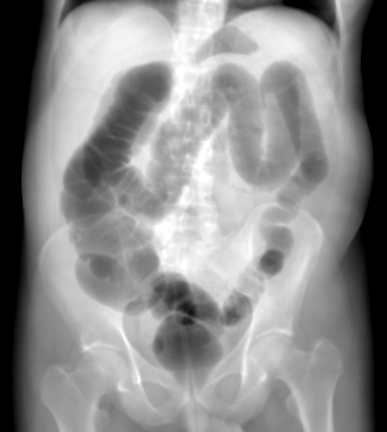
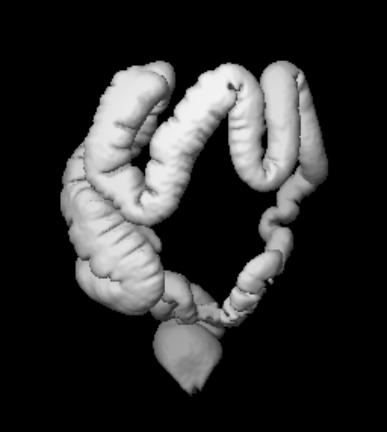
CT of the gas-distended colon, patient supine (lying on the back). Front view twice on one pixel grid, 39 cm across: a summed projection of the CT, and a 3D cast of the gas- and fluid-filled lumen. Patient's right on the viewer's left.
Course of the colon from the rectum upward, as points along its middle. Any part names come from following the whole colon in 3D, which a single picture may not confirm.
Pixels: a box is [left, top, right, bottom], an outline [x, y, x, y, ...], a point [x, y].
Rectum: [189, 386] -> [171, 354] -> [188, 336] -> [200, 324].
Upper rectum or lowest sigmoid colon: [200, 324] -> [188, 299] -> [163, 301].
Sigmoid colon: [163, 301] -> [167, 281] -> [183, 298] -> [185, 317] -> [213, 313] -> [232, 319] -> [243, 305] -> [253, 278] -> [274, 260] -> [278, 257].
Sigmoid-descending junction: [278, 257] -> [274, 235] -> [285, 211] -> [290, 195].
Descending colon: [290, 195] -> [314, 171] -> [307, 142] -> [296, 103] -> [293, 94].
Splenic flexure: [293, 94] -> [275, 79] -> [279, 103].
Transverse colon: [279, 103] -> [283, 143] -> [271, 179] -> [247, 158] -> [246, 119] -> [241, 81] -> [211, 92] -> [191, 126] -> [174, 161] -> [164, 199] -> [135, 208] -> [115, 177] -> [106, 146] -> [122, 111] -> [141, 89].
Hepatic flexure: [141, 89] -> [150, 84] -> [138, 100].
Ascending colon: [138, 100] -> [124, 135] -> [100, 160] -> [81, 183] -> [90, 215] -> [101, 231].
Cecum-ascending junction: [101, 231] -> [130, 255].
Cecum: [130, 255] -> [135, 286] -> [128, 290].
The colon measures 174 cm along its middle. It holds 1,940 mL of gas and 10 mL of fluid. Widest in the cecum-ascending junction, 4.7 cm. Above the top of the iliac crests, the splenic flexure rises 13 cm and the hepatic flexure 12 cm.